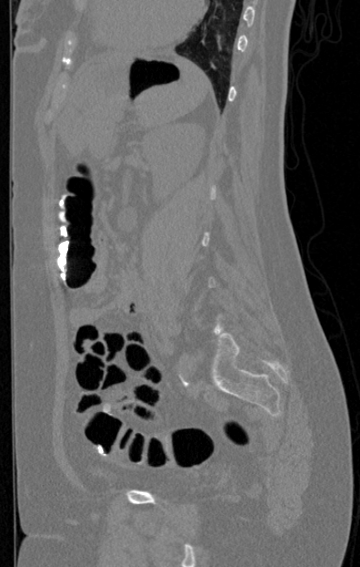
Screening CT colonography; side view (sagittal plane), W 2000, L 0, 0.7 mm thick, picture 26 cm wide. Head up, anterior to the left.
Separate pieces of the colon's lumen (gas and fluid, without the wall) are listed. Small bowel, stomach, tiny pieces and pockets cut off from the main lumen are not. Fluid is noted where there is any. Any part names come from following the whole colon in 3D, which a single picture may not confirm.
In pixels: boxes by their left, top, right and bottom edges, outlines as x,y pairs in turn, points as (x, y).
The fluid lies against the anterior wall of the bowel, so the patient is prone (lying on the front).
The plane lies 4 cm left of the midline. 6 separate pieces of colon lumen.
| Part | Place | Width | Content |
| --- | --- | --- | --- |
| splenic flexure running into the transverse colon | (l=58, t=177, r=95, b=287) | 2.3 cm | 20% of it is fluid, tagged (1550 HU), up to 10 mm deep, fluid at (l=59, t=195, r=68, b=208), (l=59, t=210, r=68, b=222), (l=61, t=225, r=69, b=236) and (l=58, t=240, r=71, b=286) |
| sigmoid colon | outline (101,412,120,422,115,438,109,446,109,450,107,452,100,443,95,443,90,440,85,432,94,417) | 2.0 cm | gas-filled; some tagged residue lies along the wall |
| sigmoid colon | (l=130, t=434, r=142, b=461) | 0.7 cm | gas |
| sigmoid colon | (l=148, t=439, r=165, b=465) | 1.1 cm | gas |
| sigmoid colon | (l=173, t=429, r=212, b=466) | 2.5 cm | gas |
| rectosigmoid region | (l=226, t=423, r=246, b=443) | 1.0 cm | gas |